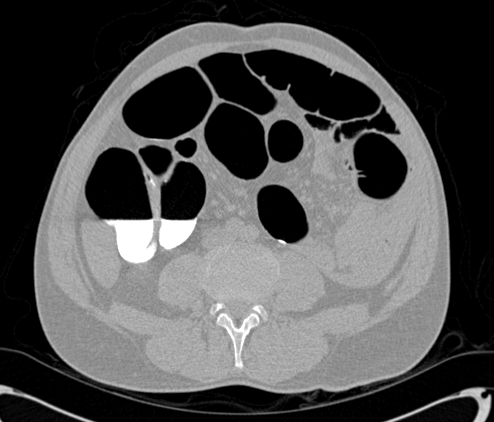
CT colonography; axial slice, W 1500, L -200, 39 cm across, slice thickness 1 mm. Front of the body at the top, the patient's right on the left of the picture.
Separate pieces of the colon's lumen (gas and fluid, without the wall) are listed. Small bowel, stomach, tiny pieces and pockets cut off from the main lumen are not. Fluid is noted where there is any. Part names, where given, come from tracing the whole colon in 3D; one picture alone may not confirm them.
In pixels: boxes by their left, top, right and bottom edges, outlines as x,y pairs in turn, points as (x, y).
Patient supine (lying on the back): fluid settles along the posterior wall.
Level: about 1 cm above the iliac crests. The open lumen of the colon shows in 5 places.
1. Colon, on the patient's right: outline (111,148,129,151,136,158,152,218,162,217,161,188,171,179,178,163,194,165,204,180,203,203,194,216,190,235,169,249,154,246,152,257,145,262,130,263,120,255,114,228,93,210,86,196,87,181,98,157); 4.6 cm wide; 35% of it is fluid, contrast-tagged, about 880 HU, up to 37 mm deep, fluid at (l=103, t=217, r=195, b=263).
2. Colon, on the patient's right: (l=123, t=67, r=211, b=138); 4.7 cm wide.
3. Colon, on the patient's right: (l=139, t=146, r=171, b=174); 1.8 cm wide.
4. Colon, near the midline: (l=205, t=103, r=267, b=178); 4.4 cm wide.
5. Colon, on the patient's left: (l=258, t=185, r=307, b=242); 3.3 cm wide.